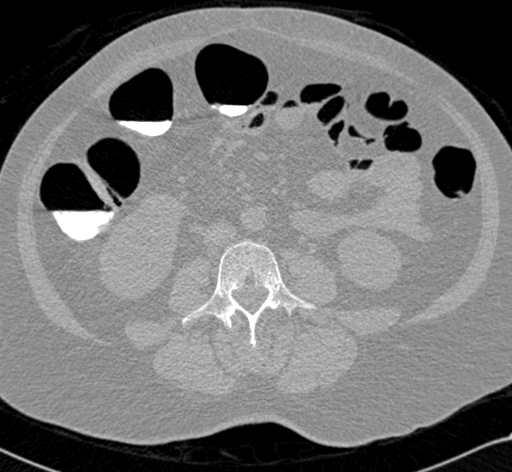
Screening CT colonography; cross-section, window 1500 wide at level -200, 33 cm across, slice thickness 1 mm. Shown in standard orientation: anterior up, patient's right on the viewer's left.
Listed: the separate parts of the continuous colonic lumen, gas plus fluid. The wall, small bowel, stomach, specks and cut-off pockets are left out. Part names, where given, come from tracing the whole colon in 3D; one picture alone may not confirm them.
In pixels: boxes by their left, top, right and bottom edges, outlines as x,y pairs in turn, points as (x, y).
Position: supine, as the fluid layers on the back side.
Height: about 2 cm above the top of the iliac crests. Colon lumen: 6 pieces.
Ascending colon, on the patient's right, at outline (57,164,76,166,103,203,102,209,111,213,102,229,90,238,78,240,69,236,41,198,43,178): 3.1 cm wide, fluid fills about 40%, tagged bright, near 1010 HU, up to 21 mm deep, fluid at (l=52, t=209, r=111, b=240). Ascending colon, on the patient's right, at (l=88, t=138, r=139, b=196): 2.6 cm wide, filled with gas. Transverse colon, on the patient's right, at (l=110, t=69, r=172, b=135): 3.5 cm wide, about 20% fluid, contrast-tagged, about 1430 HU, up to 11 mm deep, fluid at (l=118, t=119, r=170, b=135). Transverse colon, near the midline, at (l=196, t=44, r=267, b=104): 3.6 cm wide, gas-filled; some tagged residue lies along the wall. Transverse colon, on the patient's left, at (l=366, t=93, r=406, b=119): 1.3 cm wide, filled with gas. Descending colon, on the patient's left, at (l=433, t=147, r=474, b=197): 2.5 cm wide, gas only.
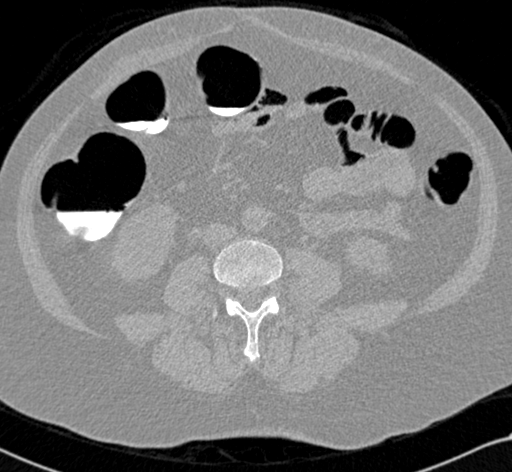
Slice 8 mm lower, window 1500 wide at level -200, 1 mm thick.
Colon lumen: 4 pieces.
Ascending colon, on the patient's right, at outline (99,133,123,137,136,146,143,158,144,175,137,193,121,204,110,231,96,240,87,240,71,234,59,220,58,193,54,193,48,206,41,191,49,169,67,160,77,164,85,143): 4.4 cm wide, about 20% fluid, tagged bright, near 940 HU, up to 22 mm deep, fluid at (l=57, t=208, r=120, b=240). Transverse colon, on the patient's right, at (l=106, t=71, r=167, b=133): 3.2 cm wide, fluid fills about 20%, tagged bright, near 1200 HU, up to 12 mm deep, fluid at (l=118, t=116, r=167, b=133). Transverse colon, near the midline, at (l=197, t=46, r=259, b=106): 3.5 cm wide, gas, with bright residue at its wall. Descending colon, on the patient's left, at (l=429, t=153, r=471, b=203): 2.0 cm wide, gas-filled, no fluid.
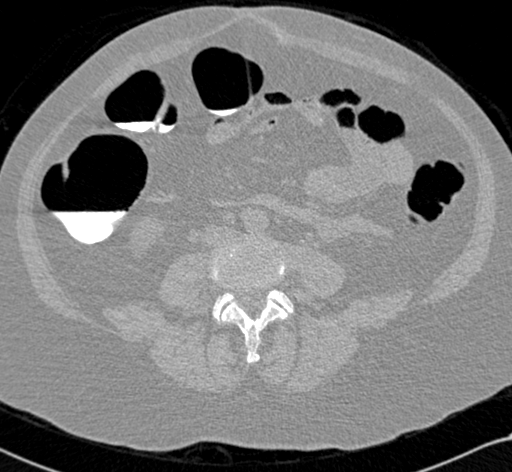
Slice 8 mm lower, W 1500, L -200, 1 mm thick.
Colon lumen: 5 pieces.
Ascending colon, on the patient's right, at (l=42, t=135, r=146, b=243): 4.8 cm wide, fluid fills about 20%, tagged bright, near 980 HU, up to 23 mm deep, fluid at (l=52, t=209, r=125, b=243). Transverse colon, on the patient's right, at outline (140,71,154,73,162,87,162,99,153,120,162,123,169,107,175,109,175,121,165,132,160,132,157,127,142,131,120,127,106,112,106,101,111,93): 3.0 cm wide, 15% of it is fluid, tagged bright, near 1580 HU, up to 9 mm deep, fluid at (l=116, t=119, r=172, b=132). Transverse colon, near the midline, at (l=192, t=48, r=248, b=108): 3.4 cm wide, gas-filled; some tagged residue lies along the wall. Transverse colon, near the midline, at (l=248, t=62, r=262, b=93): 0.8 cm wide, gas only. Descending colon, on the patient's left, at outline (438,161,452,165,462,176,462,183,449,195,447,203,441,200,437,202,441,207,440,212,429,220,410,207,408,195,412,190,417,171,424,165,433,168): 2.3 cm wide, gas-filled, no fluid.